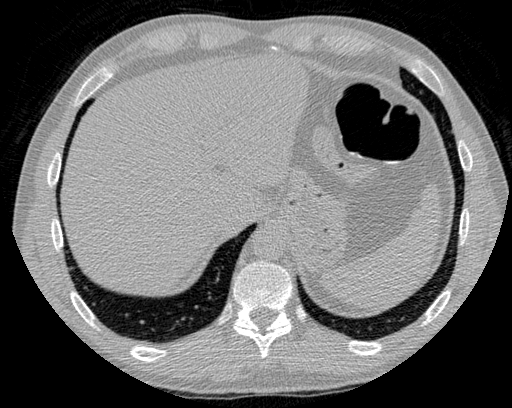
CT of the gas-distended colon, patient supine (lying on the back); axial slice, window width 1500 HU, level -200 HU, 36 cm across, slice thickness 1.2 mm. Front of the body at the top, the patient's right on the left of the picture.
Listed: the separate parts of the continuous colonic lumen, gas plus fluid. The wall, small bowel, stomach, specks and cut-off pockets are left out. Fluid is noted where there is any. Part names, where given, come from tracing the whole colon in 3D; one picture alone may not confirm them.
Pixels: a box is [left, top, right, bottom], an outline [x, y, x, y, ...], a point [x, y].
Level: about 18 cm above the iliac crests. One piece of colon lumen.
1. Left colic (splenic) flexure, on the patient's left: [336, 84, 419, 159]; 3.2 cm wide; gas, with bright residue at its wall.